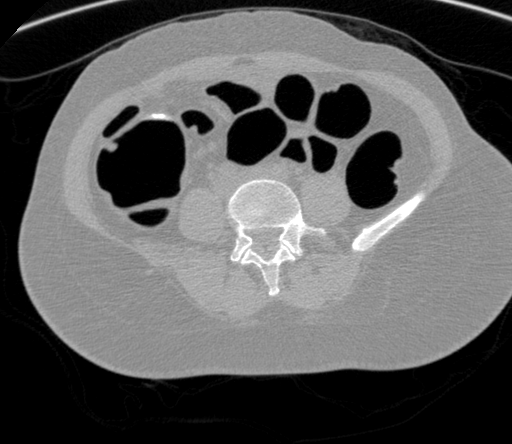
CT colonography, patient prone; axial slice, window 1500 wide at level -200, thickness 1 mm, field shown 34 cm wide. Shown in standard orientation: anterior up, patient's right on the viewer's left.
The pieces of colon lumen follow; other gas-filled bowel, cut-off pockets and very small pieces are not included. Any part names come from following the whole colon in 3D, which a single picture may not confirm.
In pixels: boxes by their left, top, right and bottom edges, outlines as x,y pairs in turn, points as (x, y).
Level: at the top of the iliac crests. 6 separate pieces of colon lumen.
1. Cecum near the ascending colon, on the patient's right: (l=97, t=114, r=183, b=206); 4.5 cm wide; a little fluid, contrast-tagged, about 400 HU, up to 5 mm deep, fluid at (l=145, t=114, r=170, b=121).
2. Ascending colon, on the patient's right: (l=130, t=210, r=165, b=224); 0.9 cm wide; gas-filled, no fluid.
3. Sigmoid colon, near the midline: (l=228, t=109, r=285, b=164); 3.0 cm wide; gas only.
4. Sigmoid colon, near the midline: (l=275, t=75, r=312, b=119); 2.4 cm wide; gas only.
5. Sigmoid colon, on the patient's left: (l=316, t=84, r=369, b=137); 3.0 cm wide; gas-filled, no fluid.
6. Descending colon near the sigmoid colon, on the patient's left: (l=346, t=132, r=400, b=207); 3.0 cm wide; gas only.